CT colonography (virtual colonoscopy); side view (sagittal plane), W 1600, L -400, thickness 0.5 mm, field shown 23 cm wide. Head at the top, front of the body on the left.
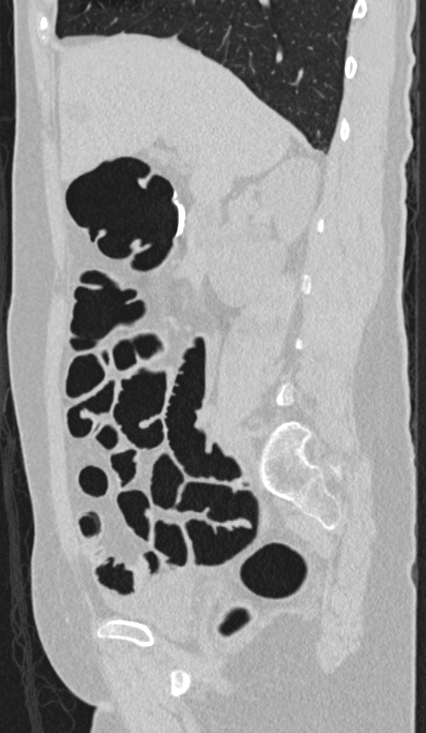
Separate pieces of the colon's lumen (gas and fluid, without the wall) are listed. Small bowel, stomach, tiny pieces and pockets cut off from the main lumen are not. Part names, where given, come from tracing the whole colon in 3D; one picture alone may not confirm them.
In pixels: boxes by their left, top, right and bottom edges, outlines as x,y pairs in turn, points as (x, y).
Position: supine (lying on the back), as the fluid layers on the back side.
The plane lies 4 cm right of the midline. The open lumen of the colon shows in 4 places.
Right colic (hepatic) flexure at outline (118,158,134,158,147,165,146,175,136,178,142,189,147,188,153,176,167,180,184,211,181,232,171,238,164,258,147,270,132,265,135,256,149,249,151,242,142,245,141,238,135,237,128,244,129,254,109,257,98,245,107,230,102,227,91,240,90,228,80,226,67,207,66,193,76,178): 3.4 cm wide, under 5% fluid, tagged bright, near 850 HU, fluid at (l=171, t=190, r=184, b=233). Transverse colon at outline (92,271,104,275,120,291,135,291,135,295,124,303,142,301,143,312,133,321,117,322,104,336,95,338,93,346,75,349,70,341,79,337,71,330,74,307,78,300,75,291,78,287,92,291,103,287,99,283,85,283,81,280,82,275): 2.4 cm wide, gas only. Rectum at (l=221, t=610, r=247, b=634): 0.8 cm wide, no fluid. Rectum near the sigmoid colon at (l=241, t=544, r=305, b=597): 2.8 cm wide, no fluid.